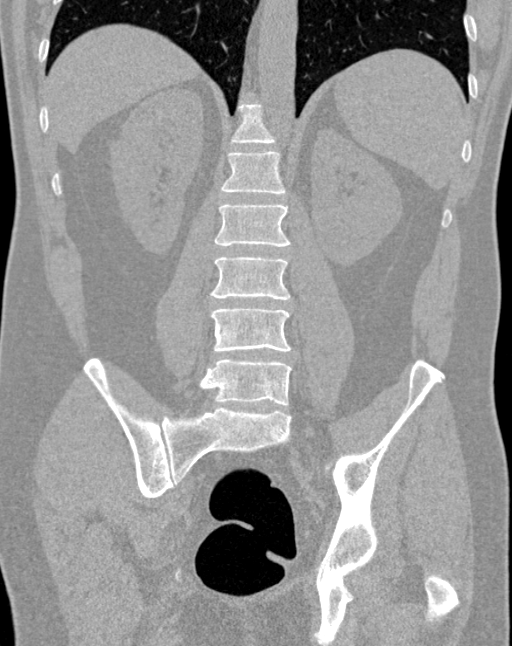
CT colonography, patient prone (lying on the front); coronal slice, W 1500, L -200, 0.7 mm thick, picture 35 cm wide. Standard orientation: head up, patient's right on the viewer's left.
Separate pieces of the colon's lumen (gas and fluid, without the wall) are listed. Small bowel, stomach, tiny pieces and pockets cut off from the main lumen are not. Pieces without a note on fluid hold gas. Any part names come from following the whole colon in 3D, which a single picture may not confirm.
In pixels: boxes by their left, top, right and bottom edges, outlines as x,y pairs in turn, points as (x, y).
Colon lumen: one piece.
Rectum, near the midline, at (l=196, t=470, r=295, b=595): 4.5 cm wide.